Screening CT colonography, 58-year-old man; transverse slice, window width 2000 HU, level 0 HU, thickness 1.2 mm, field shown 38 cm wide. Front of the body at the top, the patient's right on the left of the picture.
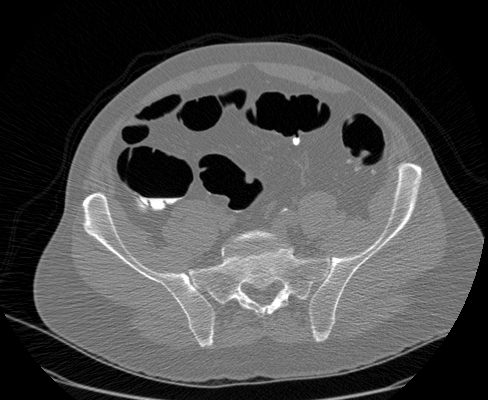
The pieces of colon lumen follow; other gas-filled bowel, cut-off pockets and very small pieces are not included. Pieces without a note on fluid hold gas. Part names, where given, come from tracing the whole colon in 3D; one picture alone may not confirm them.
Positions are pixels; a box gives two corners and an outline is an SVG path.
The fluid lies against the back wall of the bowel, so the patient is supine (lying on the back).
Level: about 5 cm below the top of the iliac crests. Colon lumen: 4 pieces.
1. Cecum near the ascending colon, on the patient's right: x1=117 y1=146 x2=192 y2=209; 3.9 cm wide; about 15% fluid, tagged (920 HU), up to 13 mm deep, fluid at x1=138 y1=193 x2=181 y2=209.
2. Sigmoid colon near the rectum, near the midline: outline M215 154L227 158L237 166L244 173L243 180L246 184H251L255 179L260 183V191L244 208H231L229 206L231 199L227 195L211 192L203 184L200 173L208 167H201L199 163L203 157Z; 2.7 cm wide.
3. Sigmoid colon, on the patient's left: x1=247 y1=93 x2=329 y2=136; 2.6 cm wide; gas, with bright residue at its wall.
4. Junction of the sigmoid and descending colon, on the patient's left: outline M357 114L368 117L381 131L383 141L382 150L377 160L372 163L367 164L364 162L372 154L369 150L361 148L357 155H354L352 154L353 150L345 145L343 140L344 124L346 123V126L351 124Z; 2.4 cm wide.
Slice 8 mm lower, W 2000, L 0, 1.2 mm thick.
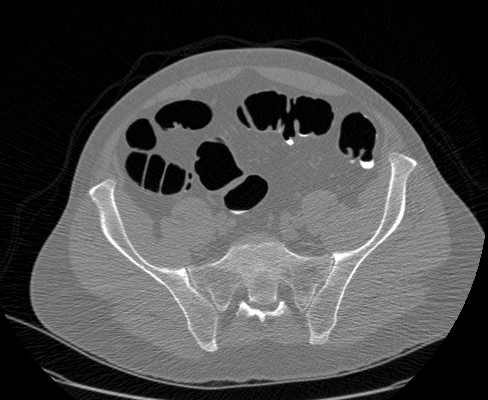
8 separate pieces of colon lumen.
1. Cecum-ascending junction, on the patient's right: x1=126 y1=152 x2=146 y2=183; 1.4 cm wide.
2. Cecum near the ascending colon, on the patient's right: x1=144 y1=155 x2=164 y2=191; 1.2 cm wide.
3. Cecum, on the patient's right: x1=162 y1=164 x2=184 y2=193; 1.5 cm wide.
4. Sigmoid colon, on the patient's right: x1=195 y1=142 x2=241 y2=189; 2.9 cm wide.
5. Rectosigmoid region, near the midline: outline M254 175L260 177L266 182L267 187L264 195L249 208H229L224 199L225 196L229 191L235 189L249 176Z; 1.9 cm wide; gas, with bright residue at its wall.
6. Sigmoid colon, near the midline: x1=237 y1=107 x2=248 y2=126; 0.5 cm wide.
7. Sigmoid colon, on the patient's left: outline M271 91L285 96L287 114L291 109V99L294 105L297 98L302 96L325 101L332 113L329 127L323 133L317 134L311 130L309 135L300 136V122L294 118L291 144L286 142L283 135L285 124L281 117L277 119L274 129L271 124L259 129L245 100L253 94Z; 2.5 cm wide; a little fluid, tagged (1170 HU), up to 7 mm deep, fluid at x1=286 y1=136 x2=293 y2=144.
8. Junction of the sigmoid and descending colon, on the patient's left: outline M353 113H359L374 128L373 145L370 151L373 166L370 168H365L360 164V160L366 151L365 148L361 147L358 149L356 156L358 162H353L356 159L354 150L350 146H346V152H344L340 147L339 141L342 123L348 115Z; 2.5 cm wide; fluid fills about 10%, tagged bright, near 1160 HU, up to 8 mm deep, fluid at x1=360 y1=159 x2=373 y2=168.
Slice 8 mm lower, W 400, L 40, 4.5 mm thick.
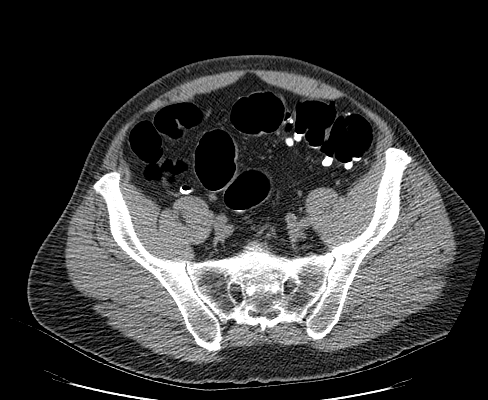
Colon lumen: 5 pieces.
1. Sigmoid colon, on the patient's right: x1=196 y1=131 x2=234 y2=189; 2.8 cm wide.
2. Rectosigmoid region, near the midline: x1=225 y1=173 x2=267 y2=208; 2.3 cm wide.
3. Sigmoid colon, near the midline: x1=233 y1=94 x2=283 y2=132; 2.3 cm wide.
4. Sigmoid colon, on the patient's left: outline M310 102L320 103L328 108L331 107L332 103L334 110L332 119L322 128V138L319 144H313L307 138L310 131L308 125L303 127L301 136H296V123L299 109L305 103Z; 2.0 cm wide; gas-filled; some tagged residue lies along the wall.
5. Sigmoid colon near the descending colon, on the patient's left: outline M355 116H359L368 125L370 139L367 146H361L358 149L360 159L348 168L336 156L337 152L334 149L329 153L326 147L335 123L338 120L342 122L341 134L344 136L351 130L352 120Z; 1.9 cm wide; about 10% fluid, tagged (770 HU), fluid at x1=342 y1=155 x2=360 y2=168.